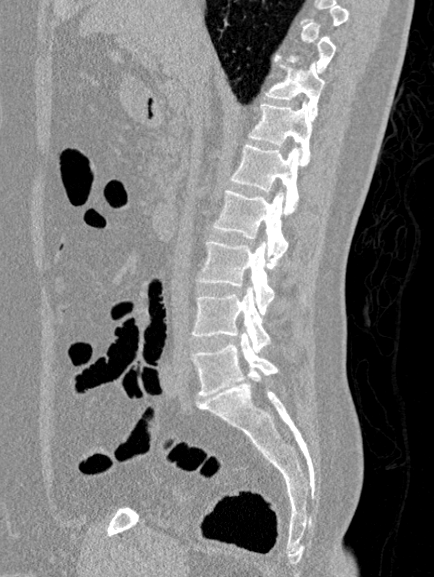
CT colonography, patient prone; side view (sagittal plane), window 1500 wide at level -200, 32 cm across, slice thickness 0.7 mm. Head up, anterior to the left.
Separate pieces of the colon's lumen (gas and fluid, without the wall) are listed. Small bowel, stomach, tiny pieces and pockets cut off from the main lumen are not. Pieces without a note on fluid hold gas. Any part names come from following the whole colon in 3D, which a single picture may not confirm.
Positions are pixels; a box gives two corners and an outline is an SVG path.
The plane lies 2 cm right of the midline. Colon lumen: 4 pieces.
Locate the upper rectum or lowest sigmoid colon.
Outline M181 443L186 445L188 448H198L205 454L201 463L194 469H184L177 465V460H172L169 458L168 456L172 449Z, 1.6 cm wide; x1=201 y1=457 x2=218 y2=476, 1.0 cm wide.
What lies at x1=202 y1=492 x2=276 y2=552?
Rectum, 3.8 cm wide.
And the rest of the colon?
Transverse colon, x1=60 y1=149 x2=92 y2=205, 2.1 cm wide.